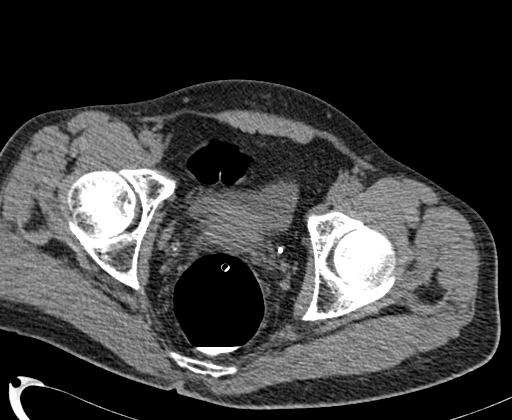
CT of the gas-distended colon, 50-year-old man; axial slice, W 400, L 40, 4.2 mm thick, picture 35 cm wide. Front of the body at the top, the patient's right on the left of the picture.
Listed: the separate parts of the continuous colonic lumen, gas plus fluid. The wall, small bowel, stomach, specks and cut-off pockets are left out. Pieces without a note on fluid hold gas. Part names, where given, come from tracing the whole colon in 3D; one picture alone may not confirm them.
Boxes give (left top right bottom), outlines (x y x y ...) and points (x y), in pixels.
The fluid lies against the back wall of the bowel, so the patient is supine (lying on the back).
Level: about 15 cm below the top of the iliac crests. 2 separate pieces of colon lumen.
Rectum at (175 256 262 353): 5.8 cm wide, about 5% fluid, tagged bright, near 690 HU, up to 6 mm deep, fluid at (196 345 238 353). Sigmoid colon, on the patient's right, at (190 147 244 181): 1.9 cm wide.